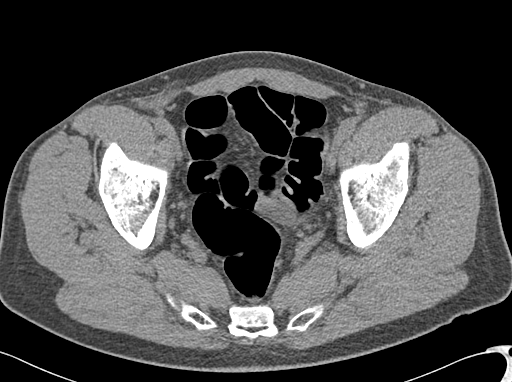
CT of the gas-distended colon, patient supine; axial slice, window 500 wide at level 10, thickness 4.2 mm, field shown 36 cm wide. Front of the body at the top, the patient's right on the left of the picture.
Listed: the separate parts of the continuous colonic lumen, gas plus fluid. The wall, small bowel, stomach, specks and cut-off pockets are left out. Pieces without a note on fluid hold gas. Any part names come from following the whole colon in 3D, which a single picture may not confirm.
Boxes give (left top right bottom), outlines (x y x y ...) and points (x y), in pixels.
Height: about 11 cm below the top of the iliac crests. 2 separate pieces of colon lumen.
| Part | Side | Place | Width |
| --- | --- | --- | --- |
| sigmoid colon near the rectum | near the midline | outline (205 195 214 196 224 211 229 208 254 215 276 234 278 248 262 294 241 291 225 269 227 260 240 260 245 255 244 248 216 252 197 230 194 208) | 2.9 cm |
| sigmoid colon | on the patient's left | (286 138 321 206) | 1.6 cm |